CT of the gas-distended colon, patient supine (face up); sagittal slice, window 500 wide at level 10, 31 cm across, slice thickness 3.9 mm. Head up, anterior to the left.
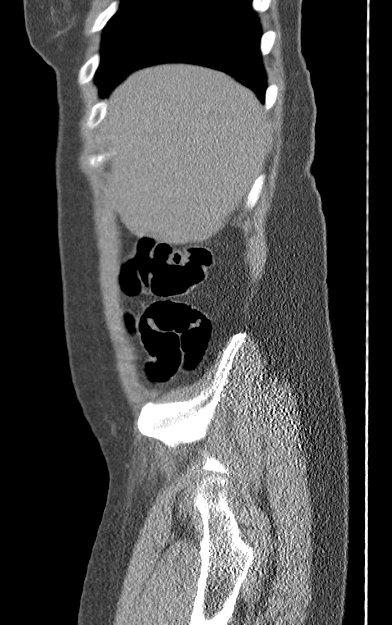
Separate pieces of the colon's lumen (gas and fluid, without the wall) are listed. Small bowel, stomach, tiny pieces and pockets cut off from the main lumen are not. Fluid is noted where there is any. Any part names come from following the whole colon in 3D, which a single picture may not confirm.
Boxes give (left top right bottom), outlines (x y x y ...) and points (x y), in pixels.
The plane lies 11 cm right of the midline. One piece of colon lumen.
| Part | Place | Width |
| --- | --- | --- |
| ascending colon near the cecum | outline (142 239 149 239 152 242 145 254 149 260 156 258 156 251 160 245 166 245 170 251 162 261 166 265 185 268 192 260 192 250 198 248 207 252 210 262 197 263 202 277 198 281 186 285 182 291 166 295 160 295 153 290 155 277 153 270 146 270 144 281 141 268 136 263 133 272 138 282 137 291 129 292 123 286 122 274 137 258) | 2.2 cm |